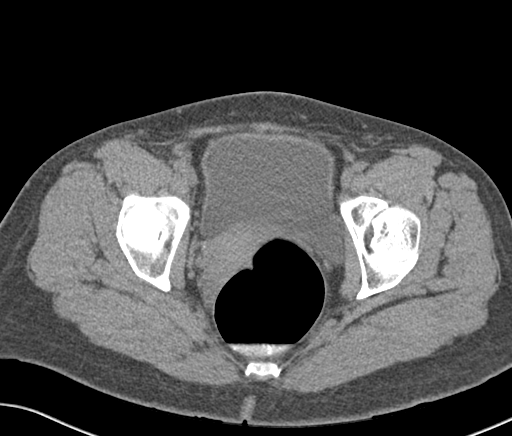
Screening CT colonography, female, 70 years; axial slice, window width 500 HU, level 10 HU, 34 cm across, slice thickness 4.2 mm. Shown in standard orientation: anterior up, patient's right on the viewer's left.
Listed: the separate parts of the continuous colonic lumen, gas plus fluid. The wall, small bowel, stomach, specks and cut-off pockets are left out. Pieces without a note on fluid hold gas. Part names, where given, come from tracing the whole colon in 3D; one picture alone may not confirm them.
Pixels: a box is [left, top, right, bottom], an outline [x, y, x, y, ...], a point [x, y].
The fluid lies against the back wall of the bowel, so the patient is supine.
Height: about 12 cm below the top of the iliac crests. The open lumen of the colon shows in one place.
Rectum, near the midline, at [216, 243, 322, 359]: 5.7 cm wide, 10% of it is fluid, about 130 HU, up to 13 mm deep, fluid at [226, 340, 293, 359].